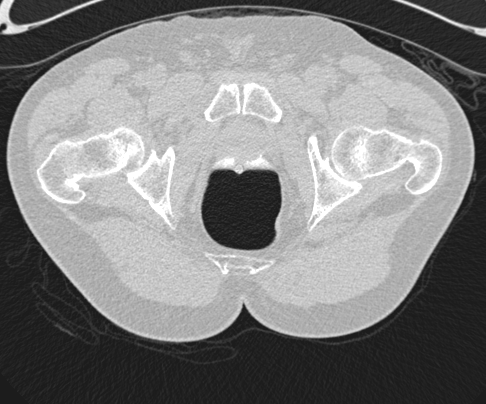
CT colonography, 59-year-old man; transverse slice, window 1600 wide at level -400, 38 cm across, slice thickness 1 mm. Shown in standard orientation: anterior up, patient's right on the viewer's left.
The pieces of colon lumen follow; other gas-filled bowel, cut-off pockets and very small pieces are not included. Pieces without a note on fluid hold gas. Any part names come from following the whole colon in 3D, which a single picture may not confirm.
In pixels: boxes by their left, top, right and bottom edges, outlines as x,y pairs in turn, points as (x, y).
The fluid lies against the front wall of the bowel, so the patient is prone (face down).
Level: about 16 cm below the top of the iliac crests. Colon lumen: one piece.
1. Rectum, near the midline: (l=202, t=157, r=280, b=249); 5.8 cm wide; fluid fills about 10%, tagged bright, near 240 HU, up to 14 mm deep, fluid at (l=213, t=157, r=273, b=174).
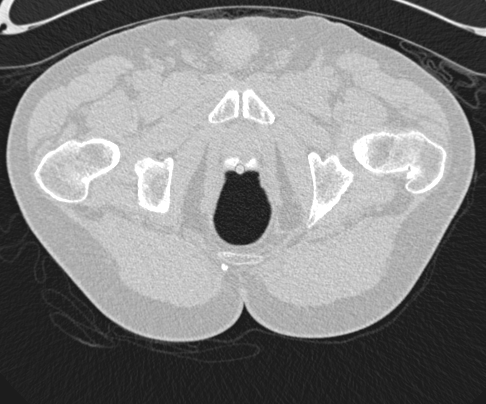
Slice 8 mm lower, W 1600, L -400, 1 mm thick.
Colon lumen: one piece.
1. Rectum, near the midline: (l=214, t=158, r=269, b=244); 4.1 cm wide; 10% of it is fluid, tagged bright, near 300 HU, up to 13 mm deep, fluid at (l=226, t=158, r=256, b=174).
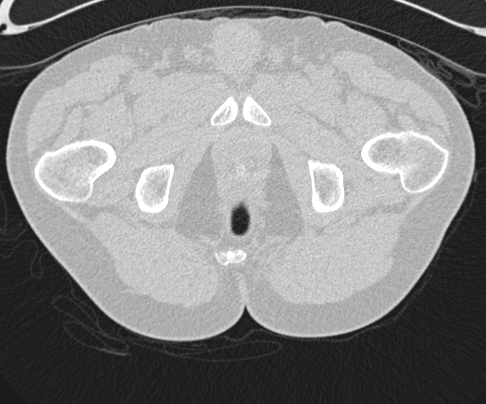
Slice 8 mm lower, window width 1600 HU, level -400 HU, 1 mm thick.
The open lumen of the colon shows in one place.
1. Rectum, near the midline: (l=232, t=207, r=248, b=233); 1.2 cm wide.